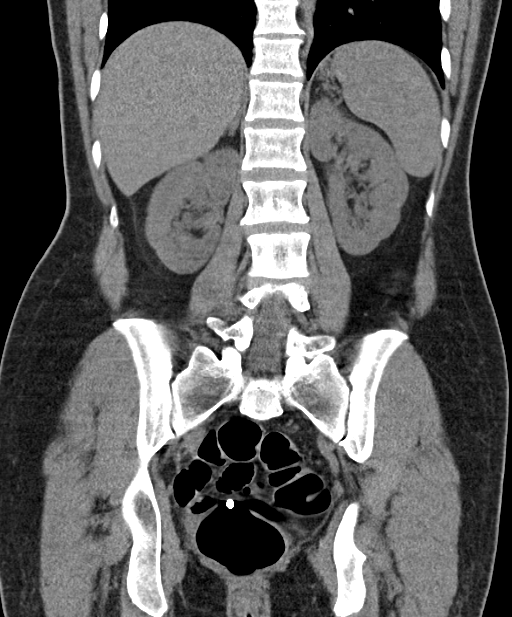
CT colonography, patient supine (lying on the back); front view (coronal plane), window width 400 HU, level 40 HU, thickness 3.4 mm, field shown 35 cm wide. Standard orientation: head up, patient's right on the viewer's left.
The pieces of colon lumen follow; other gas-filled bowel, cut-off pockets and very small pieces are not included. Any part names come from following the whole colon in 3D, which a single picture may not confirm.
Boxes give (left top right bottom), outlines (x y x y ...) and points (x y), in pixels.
The open lumen of the colon shows in 6 places.
| Part | Side | Place | Width | Content |
| --- | --- | --- | --- | --- |
| rectum | near the midline | outline (223 502 231 517 235 515 237 502 254 519 275 530 283 546 276 560 238 572 203 552 198 542 199 530) | 3.6 cm | gas, with bright residue at its wall |
| sigmoid colon | near the midline | (219 421 259 458) | 2.3 cm | filled with gas |
| sigmoid colon | near the midline | (262 433 287 460) | 1.4 cm | no fluid |
| sigmoid colon | near the midline | (270 453 297 467) | 0.5 cm | gas only |
| sigmoid colon | near the midline | (270 468 298 484) | 0.7 cm | gas only |
| sigmoid colon | on the patient's left | outline (307 475 312 475 317 478 319 484 310 488 304 494 303 505 305 507 313 505 325 493 328 496 327 504 318 511 301 511 300 508 279 505 276 498 277 492 293 485) | 1.5 cm | gas-filled, no fluid |